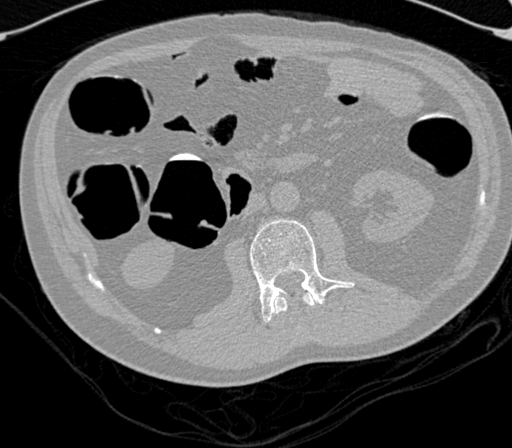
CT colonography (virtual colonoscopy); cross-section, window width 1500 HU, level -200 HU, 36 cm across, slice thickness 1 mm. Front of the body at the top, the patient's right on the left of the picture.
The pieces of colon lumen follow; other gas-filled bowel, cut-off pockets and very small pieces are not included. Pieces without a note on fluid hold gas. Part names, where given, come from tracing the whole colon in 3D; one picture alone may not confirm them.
Pixels: a box is [left, top, right, bottom], an outline [x, y, x, y, ...], a point [x, y].
Position: prone, as the fluid layers on the anterior side.
Level: about 8 cm above the top of the iliac crests. Colon lumen: 6 pieces.
1. Colonic loop, on the patient's right: [68, 174, 77, 196]; 0.5 cm wide.
2. Colonic loop, on the patient's right: [69, 78, 148, 135]; 3.7 cm wide.
3. Colonic loop, on the patient's right: [72, 165, 138, 238]; 3.9 cm wide.
4. Colonic loop, on the patient's right: [131, 166, 148, 199]; 0.7 cm wide.
5. Colonic loop, on the patient's right: [148, 154, 226, 248]; 4.0 cm wide; a little fluid, tagged bright, near 1020 HU, up to 6 mm deep, fluid at [171, 154, 199, 161].
6. Colonic loop, on the patient's left: [408, 113, 471, 175]; 3.4 cm wide; 5% of it is fluid, contrast-tagged, about 400 HU, up to 6 mm deep, fluid at [419, 113, 451, 121].